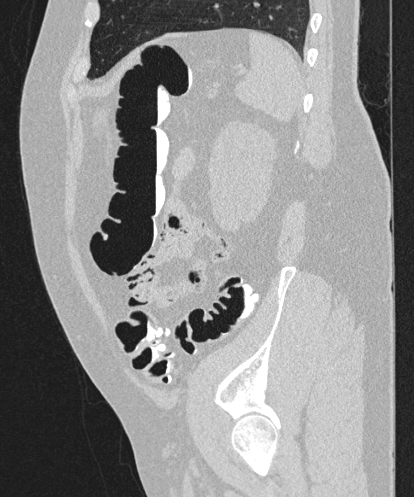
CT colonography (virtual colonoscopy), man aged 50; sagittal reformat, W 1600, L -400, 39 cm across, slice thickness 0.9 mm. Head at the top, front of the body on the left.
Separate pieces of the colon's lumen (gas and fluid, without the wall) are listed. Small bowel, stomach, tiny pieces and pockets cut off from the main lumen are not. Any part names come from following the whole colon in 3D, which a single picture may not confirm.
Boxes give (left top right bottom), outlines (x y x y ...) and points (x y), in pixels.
Patient supine (lying on the back): fluid settles along the back wall.
The plane lies 10 cm left of the midline. 6 separate pieces of colon lumen.
1. Loop of colon: outline (153 45 174 50 191 72 191 85 178 95 163 84 156 87 169 104 166 116 149 127 167 139 159 173 164 199 150 216 157 233 129 271 110 274 97 264 90 243 97 232 108 239 101 226 105 219 122 221 109 213 113 196 126 193 113 174 120 146 129 144 116 121 124 97 120 85 127 71 143 65 141 54); 4.2 cm wide; fluid fills about 10%, tagged (820 HU), up to 13 mm deep, fluid at (187 70 192 86), (156 88 169 125) and (154 128 167 213).
2. Loop of colon: outline (137 312 141 312 145 315 147 326 150 326 153 330 161 331 162 334 155 336 155 340 138 341 131 351 126 351 125 344 116 333 116 327 118 324 124 322 133 327 140 325 141 322 138 319 131 317 132 313); 1.8 cm wide; fluid fills about 20%, contrast-tagged, about 810 HU, fluid at (140 326 162 341).
3. Loop of colon: outline (152 347 165 348 156 351 157 357 155 359 151 359 141 368 135 368 133 366 133 360 139 356 146 348); 1.3 cm wide; about 30% fluid, contrast-tagged, about 750 HU, fluid at (150 347 165 359).
4. Loop of colon: outline (163 360 169 360 170 364 175 370 165 370 163 373 159 375 154 374 150 369 153 365); 1.1 cm wide; about 30% fluid, tagged bright, near 350 HU, up to 9 mm deep, fluid at (166 360 175 370).
5. Loop of colon: outline (184 321 186 329 186 336 184 337 184 340 192 344 193 350 191 353 186 351 181 344 180 337 177 336 175 333 177 327 179 328); 1.0 cm wide; gas-filled, no fluid.
6. Loop of colon: outline (231 278 239 278 239 282 229 285 231 287 239 288 242 286 241 284 246 284 257 295 252 309 240 319 238 324 236 322 229 324 227 330 221 331 215 338 208 337 204 341 195 341 192 338 193 329 189 322 190 314 196 309 201 309 203 312 201 318 205 323 207 320 213 319 209 312 220 313 213 305 214 303 226 310 227 307 219 299 231 297 232 295 228 293 231 287 228 285 224 287); 2.3 cm wide; 20% of it is fluid, tagged bright, near 730 HU, fluid at outline (241 284 248 285 251 291 257 295 257 300 253 302 252 309 248 314 245 317 241 318 239 323 237 324 235 321 240 316 244 307 243 289).